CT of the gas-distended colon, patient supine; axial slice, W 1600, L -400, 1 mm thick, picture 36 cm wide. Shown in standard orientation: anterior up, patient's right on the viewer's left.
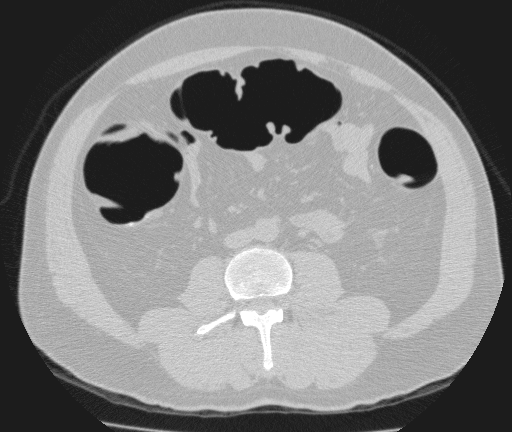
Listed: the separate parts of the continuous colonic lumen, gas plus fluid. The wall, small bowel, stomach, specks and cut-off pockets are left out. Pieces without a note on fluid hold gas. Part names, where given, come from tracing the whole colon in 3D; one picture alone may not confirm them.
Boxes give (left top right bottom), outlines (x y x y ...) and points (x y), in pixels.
Level: about 4 cm above the iliac crests. 3 separate pieces of colon lumen.
| Part | Side | Place | Width |
| --- | --- | --- | --- |
| ascending colon near the cecum | on the patient's right | (84 134 181 222) | 4.9 cm |
| transverse colon | across the midline | outline (278 59 292 61 297 71 306 69 331 83 340 95 337 110 298 141 286 140 291 132 287 124 277 133 275 124 269 120 265 123 271 135 268 143 252 149 223 147 217 143 218 137 212 136 211 129 195 127 186 116 179 117 172 109 172 95 175 91 179 95 184 81 195 74 228 74 235 81 234 93 239 101 246 84 243 70) | 4.2 cm |
| descending colon | on the patient's left | (379 128 436 187) | 3.1 cm |
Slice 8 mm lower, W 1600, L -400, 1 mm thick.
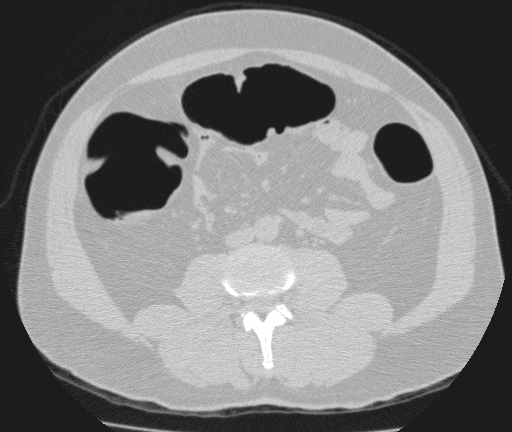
Colon lumen: 3 pieces.
| Part | Side | Place | Width |
| --- | --- | --- | --- |
| cecum near the ascending colon | on the patient's right | (85 113 187 217) | 4.5 cm |
| transverse colon | across the midline | (182 64 334 143) | 4.3 cm |
| descending colon | on the patient's left | (374 123 431 181) | 3.2 cm |
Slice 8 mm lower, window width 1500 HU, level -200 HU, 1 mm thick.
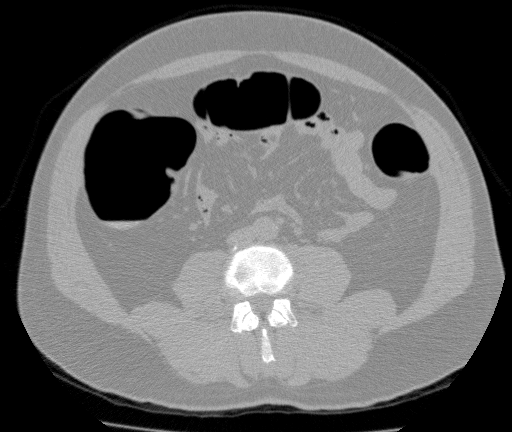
3 separate pieces of colon lumen.
| Part | Side | Place | Width | Content |
| --- | --- | --- | --- | --- |
| cecum near the ascending colon | on the patient's right | (85 110 195 228) | 5.7 cm | a little fluid, not tagged, about 60 HU, up to 7 mm deep, fluid at (103 219 141 228) |
| transverse colon | across the midline | (194 72 319 129) | 3.6 cm | gas |
| descending colon | on the patient's left | (372 124 428 175) | 3.2 cm | gas |